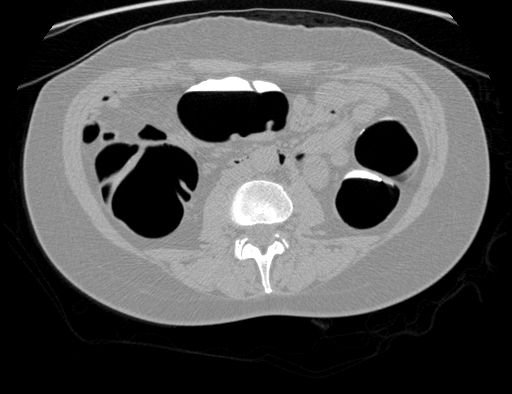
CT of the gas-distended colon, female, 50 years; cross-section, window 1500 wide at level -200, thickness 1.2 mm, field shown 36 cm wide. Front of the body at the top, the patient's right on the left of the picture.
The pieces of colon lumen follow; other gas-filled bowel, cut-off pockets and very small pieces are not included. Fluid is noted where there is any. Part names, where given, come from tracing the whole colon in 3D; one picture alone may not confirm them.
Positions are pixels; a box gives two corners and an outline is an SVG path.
The fluid lies against the front wall of the bowel, so the patient is prone.
Height: about 5 cm above the top of the iliac crests. 5 separate pieces of colon lumen.
1. Cecum, on the patient's right: outline M115 144H124L129 147L136 145L137 149L121 167L107 176H104L100 180L96 168V159L106 147Z; 1.8 cm wide.
2. Upper cecum or lowest ascending colon, on the patient's right: x1=112 y1=144 x2=197 y2=237; 4.3 cm wide.
3. Transverse colon, near the midline: x1=178 y1=77 x2=287 y2=141; 4.2 cm wide; fluid fills about 20%, tagged bright, near 920 HU, up to 13 mm deep, fluid at x1=186 y1=77 x2=280 y2=94.
4. Descending colon, on the patient's left: x1=336 y1=170 x2=398 y2=228; 3.7 cm wide; fluid fills about 10%, tagged (1170 HU), up to 9 mm deep, fluid at x1=345 y1=170 x2=382 y2=182.
5. Transverse colon, on the patient's left: x1=355 y1=121 x2=416 y2=175; 3.5 cm wide.